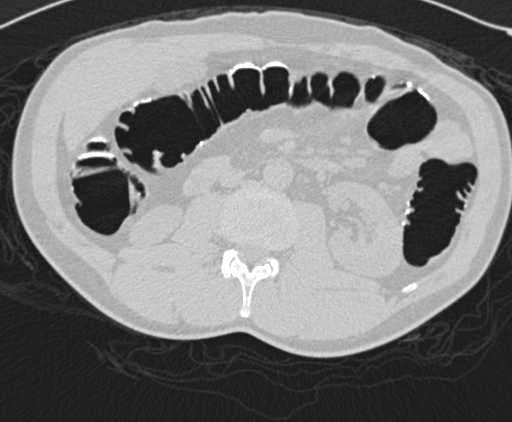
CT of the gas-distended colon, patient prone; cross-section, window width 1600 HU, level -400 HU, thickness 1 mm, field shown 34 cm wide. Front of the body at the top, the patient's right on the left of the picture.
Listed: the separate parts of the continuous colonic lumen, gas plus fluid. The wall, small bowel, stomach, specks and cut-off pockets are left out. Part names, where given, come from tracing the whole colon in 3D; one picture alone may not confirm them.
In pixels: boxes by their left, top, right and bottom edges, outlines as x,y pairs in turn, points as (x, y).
Height: about 5 cm above the top of the iliac crests. Colon lumen: 7 pieces.
| Part | Side | Place | Width | Content |
| --- | --- | --- | --- | --- |
| ascending colon near the right colic (hepatic) flexure | on the patient's right | (l=73, t=170, r=129, b=234) | 3.1 cm | gas only |
| ascending colon near the right colic (hepatic) flexure | on the patient's right | (l=78, t=152, r=115, b=166) | 1.0 cm | about 30% fluid, tagged (640 HU), up to 5 mm deep, fluid at (l=81, t=152, r=106, b=159) |
| cecum-ascending junction | on the patient's right | (l=88, t=137, r=105, b=149) | 0.8 cm | about 40% fluid, contrast-tagged, about 630 HU, up to 5 mm deep, fluid at (l=90, t=137, r=104, b=143) |
| transverse colon near the right colic (hepatic) flexure | across the midline | outline (272,62,287,71,289,101,304,77,310,97,316,74,326,76,330,99,340,73,351,74,359,88,349,106,313,97,298,105,285,100,247,107,225,122,219,116,215,130,172,166,162,163,164,152,155,148,152,170,146,169,124,154,133,153,129,147,119,146,116,128,129,130,120,121,122,113,133,115,140,104,170,96,193,112,196,90,210,109,202,87,214,107,208,83,218,93,217,77,225,75,233,90,232,69,245,63,259,67,263,96,263,67) | 3.5 cm | under 5% fluid, contrast-tagged, about 710 HU, fluid at (l=263, t=62, r=283, b=70) and (l=232, t=63, r=259, b=74) |
| transverse colon | on the patient's left | (l=365, t=77, r=383, b=101) | 1.0 cm | gas only |
| transverse colon | on the patient's left | (l=368, t=91, r=435, b=148) | 3.0 cm | gas, with bright residue at its wall |
| descending colon | on the patient's left | outline (431,159,449,166,468,163,476,174,473,183,466,182,469,191,465,187,462,189,464,196,458,189,455,191,463,204,461,209,454,208,459,217,448,244,429,256,424,264,417,265,404,255,404,231,405,226,411,224,408,215,415,211,411,205,414,193,424,189,418,186,423,177,420,168) | 2.9 cm | no fluid |